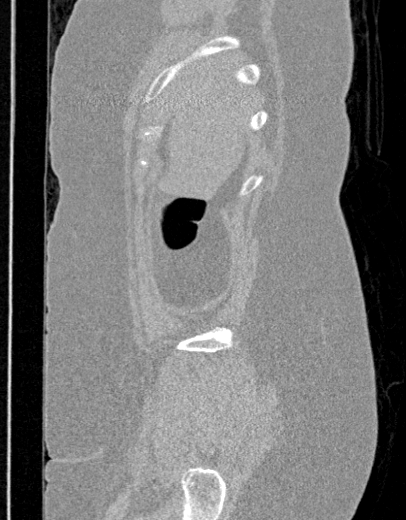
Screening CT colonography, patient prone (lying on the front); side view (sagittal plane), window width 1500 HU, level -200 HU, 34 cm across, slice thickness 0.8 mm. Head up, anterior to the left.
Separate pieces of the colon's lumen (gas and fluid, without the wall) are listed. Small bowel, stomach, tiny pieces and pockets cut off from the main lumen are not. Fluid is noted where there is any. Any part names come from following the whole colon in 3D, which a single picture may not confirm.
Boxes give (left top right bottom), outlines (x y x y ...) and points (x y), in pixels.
The plane lies 14 cm right of the midline. One piece of colon lumen.
Colon at (162 198 205 248): 2.5 cm wide.